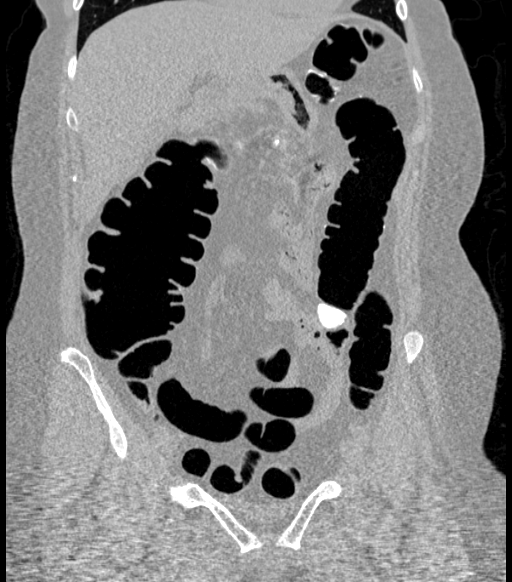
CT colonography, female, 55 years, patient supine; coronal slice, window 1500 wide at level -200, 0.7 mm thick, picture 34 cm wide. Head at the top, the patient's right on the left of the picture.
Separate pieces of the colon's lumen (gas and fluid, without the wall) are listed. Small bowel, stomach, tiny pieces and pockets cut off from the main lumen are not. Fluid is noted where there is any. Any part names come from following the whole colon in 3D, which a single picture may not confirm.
Boxes give (left top right bottom), outlines (x y x y ...) and points (x y), in pixels.
8 separate pieces of colon lumen.
1. Stretch from the hepatic flexure to the cecum-ascending junction, on the patient's right: outline (169 141 215 148 218 157 204 154 199 160 211 175 202 187 215 190 217 205 211 214 192 210 210 223 205 237 187 234 201 244 201 256 179 257 194 268 192 282 167 279 176 287 167 294 181 296 168 303 183 307 181 320 169 320 172 328 164 334 141 338 123 351 111 349 116 357 106 358 87 336 84 303 98 303 104 291 89 288 85 274 106 269 89 261 88 241 96 232 121 234 102 221 107 202 119 199 130 207 122 194 134 178 150 189 148 167 173 163 157 155); 4.5 cm wide.
2. Sigmoid colon, near the midline: (262 468 293 497); 1.6 cm wide.
3. Transverse colon near the left colic (splenic) flexure, on the patient's left: outline (310 74 314 74 319 78 327 81 327 85 330 87 332 91 331 96 325 98 325 102 322 100 322 95 318 92 312 92 306 85 307 78); 1.0 cm wide; gas-filled; some tagged residue lies along the wall.
4. Left colic (splenic) flexure, on the patient's left: outline (337 25 346 30 355 29 366 50 364 60 356 60 353 56 348 59 354 65 354 71 346 79 333 77 313 63 314 53 320 42 325 40 327 45 333 43 334 41 328 33); 1.9 cm wide.
5. Transverse colon, on the patient's left: outline (362 98 391 114 395 122 391 129 400 132 404 159 384 202 382 228 364 286 350 308 332 306 341 310 344 317 341 323 326 326 321 323 318 306 333 304 318 292 321 243 330 238 327 227 341 227 329 220 328 212 330 206 342 204 335 194 348 171 358 174 360 170 354 164 361 159 358 155 353 157 349 149 356 136 344 137 336 115 343 104); 3.2 cm wide; fluid fills about 5%, tagged (1100 HU), fluid at (318 304 344 324).
6. Sigmoid-descending junction, on the patient's left: (349 292 391 389); 2.4 cm wide.
7. Sigmoid-descending junction, on the patient's left: (351 387 373 408); 1.0 cm wide.
8. Left colic (splenic) flexure, on the patient's left: (363 30 382 45); 0.7 cm wide.